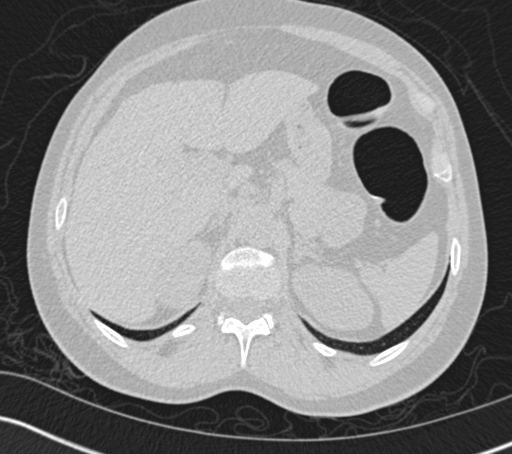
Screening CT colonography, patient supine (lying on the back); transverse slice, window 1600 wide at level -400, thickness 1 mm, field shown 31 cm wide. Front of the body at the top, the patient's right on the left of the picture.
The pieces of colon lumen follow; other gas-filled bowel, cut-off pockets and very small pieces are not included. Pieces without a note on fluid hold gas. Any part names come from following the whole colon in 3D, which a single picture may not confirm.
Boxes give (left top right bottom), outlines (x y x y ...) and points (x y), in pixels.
Height: about 11 cm above the top of the iliac crests. 2 separate pieces of colon lumen.
Left colic (splenic) flexure, on the patient's left, at (328 71 389 115): 2.6 cm wide. Descending colon running into the left colic (splenic) flexure, on the patient's left, at (354 127 426 221): 3.9 cm wide.